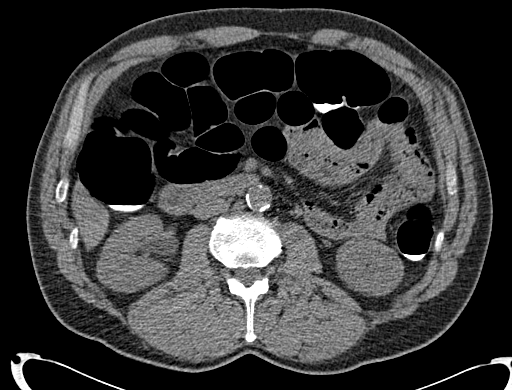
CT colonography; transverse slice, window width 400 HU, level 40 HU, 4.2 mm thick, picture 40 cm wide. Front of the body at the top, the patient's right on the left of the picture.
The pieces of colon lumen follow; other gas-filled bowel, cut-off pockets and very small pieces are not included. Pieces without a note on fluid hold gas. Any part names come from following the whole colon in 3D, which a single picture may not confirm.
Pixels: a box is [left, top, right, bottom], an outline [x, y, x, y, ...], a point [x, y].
Patient supine (face up): fluid settles along the posterior wall.
The slice lies about 7 cm above the top of the iliac crests. 4 separate pieces of colon lumen.
Right colic (hepatic) flexure running into the ascending colon, on the patient's right, at [78, 126, 150, 210]: 4.6 cm wide, about 5% fluid, contrast-tagged, about 550 HU, up to 6 mm deep, fluid at [108, 203, 142, 210]. Sigmoid colon, near the midline, at [215, 51, 291, 98]: 3.2 cm wide. Transverse colon, on the patient's left, at [296, 51, 388, 111]: 3.7 cm wide, about 5% fluid, contrast-tagged, about 990 HU, up to 8 mm deep, fluid at [315, 102, 339, 111]. Descending colon, on the patient's left, at [398, 222, 431, 259]: 2.3 cm wide, fluid fills about 10%, tagged bright, near 750 HU, up to 6 mm deep, fluid at [405, 252, 423, 259].
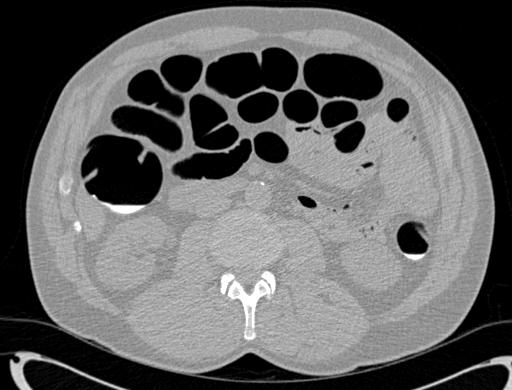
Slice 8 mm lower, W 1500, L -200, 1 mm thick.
The open lumen of the colon shows in 4 places.
Right colic (hepatic) flexure running into the ascending colon, on the patient's right, at [82, 135, 161, 213]: 4.2 cm wide, about 5% fluid, contrast-tagged, about 690 HU, up to 10 mm deep, fluid at [102, 201, 145, 213]. Sigmoid colon, across the midline, at [206, 48, 297, 97]: 3.2 cm wide. Transverse colon, on the patient's left, at [304, 54, 381, 99]: 3.2 cm wide. Descending colon, on the patient's left, at [398, 223, 427, 259]: 1.8 cm wide, about 15% fluid, tagged (710 HU), up to 6 mm deep, fluid at [405, 252, 423, 259].
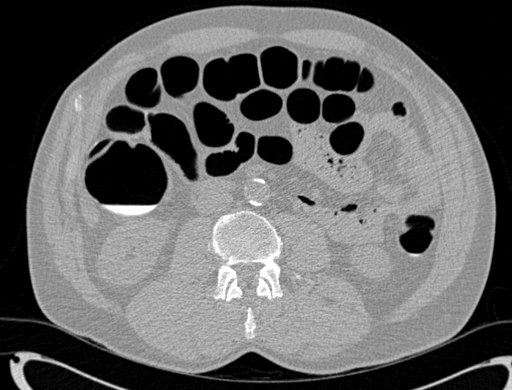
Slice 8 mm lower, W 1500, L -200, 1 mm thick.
7 separate pieces of colon lumen.
Ascending colon, on the patient's right, at [85, 141, 166, 215]: 5.2 cm wide, about 10% fluid, tagged bright, near 700 HU, up to 10 mm deep, fluid at [103, 203, 155, 215]. Right colic (hepatic) flexure, on the patient's right, at [90, 140, 108, 155]: 0.4 cm wide. Sigmoid colon, near the midline, at [203, 54, 259, 100]: 2.8 cm wide. Sigmoid colon, near the midline, at [261, 47, 296, 88]: 2.7 cm wide. Sigmoid colon, on the patient's left, at [303, 61, 309, 78]: 0.6 cm wide. Transverse colon, on the patient's left, at [314, 58, 372, 91]: 2.2 cm wide. Descending colon, on the patient's left, at [400, 216, 433, 256]: 1.9 cm wide.